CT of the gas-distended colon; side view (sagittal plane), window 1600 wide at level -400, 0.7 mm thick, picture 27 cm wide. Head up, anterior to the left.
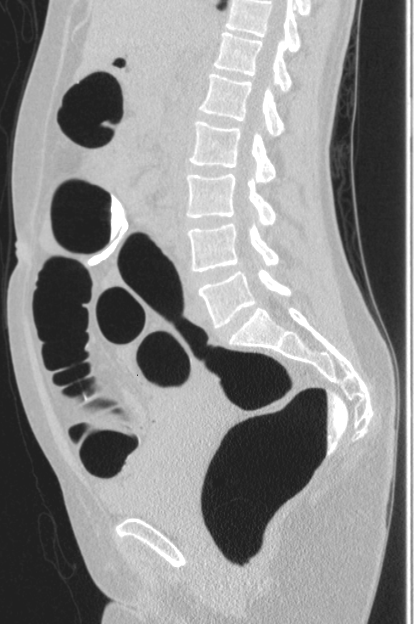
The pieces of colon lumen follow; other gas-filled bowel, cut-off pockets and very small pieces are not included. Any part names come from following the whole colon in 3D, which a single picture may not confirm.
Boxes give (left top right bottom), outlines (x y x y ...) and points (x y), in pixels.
The fluid lies against the posterior wall of the bowel, so the patient is supine (lying on the back).
The plane lies in the midline. 9 separate pieces of colon lumen.
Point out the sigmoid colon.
(97 287 144 343), 3.0 cm wide, no fluid; outline (134 234 145 235 172 264 181 291 180 316 201 328 206 347 261 354 282 366 290 385 280 397 257 408 244 409 227 396 221 377 208 368 205 359 197 357 174 322 153 308 123 278 119 255), 3.5 cm wide, gas-filled, no fluid; (137 332 188 385), 2.9 cm wide, filled with gas.
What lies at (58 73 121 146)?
Transverse colon near the hepatic flexure, 3.0 cm wide, gas-filled, no fluid.
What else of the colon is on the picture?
Transverse colon, (33 258 91 394), 3.3 cm wide, filled with gas.
Cecum, (52 181 127 252), 4.4 cm wide, fluid fills about 15%, tagged bright, near 1950 HU, up to 16 mm deep, fluid at (103 195 127 251).
Transverse colon, (69 423 84 441), 0.7 cm wide, gas only.
Transverse colon, (80 431 139 477), 2.9 cm wide, gas-filled, no fluid.
Rectum near the sigmoid colon, outline (315 388 338 395 345 405 347 425 332 453 323 457 304 486 273 512 254 554 241 563 231 560 216 543 203 514 202 493 211 462 225 435 239 423 275 414 299 393), 5.8 cm wide, about 10% fluid, contrast-tagged, about 460 HU, up to 16 mm deep, fluid at (325 390 348 456).